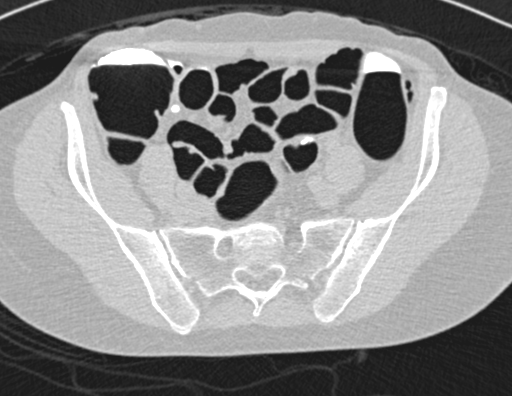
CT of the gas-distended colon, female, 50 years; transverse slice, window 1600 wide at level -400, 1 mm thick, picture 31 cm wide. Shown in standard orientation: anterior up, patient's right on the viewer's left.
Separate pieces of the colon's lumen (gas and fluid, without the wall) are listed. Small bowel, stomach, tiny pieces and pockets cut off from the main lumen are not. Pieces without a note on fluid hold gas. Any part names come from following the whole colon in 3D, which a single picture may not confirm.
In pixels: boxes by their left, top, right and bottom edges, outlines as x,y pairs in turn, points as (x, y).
The fluid lies against the anterior wall of the bowel, so the patient is prone (face down).
The slice lies about 5 cm below the top of the iliac crests. 4 separate pieces of colon lumen.
1. Cecum, on the patient's right: (l=89, t=49, r=181, b=137); 4.2 cm wide; 20% of it is fluid, tagged (2100 HU), up to 12 mm deep, fluid at (l=95, t=49, r=180, b=68).
2. Cecum, on the patient's right: (l=109, t=138, r=143, b=163); 1.4 cm wide.
3. Sigmoid colon, near the midline: outline (250,162,264,163,275,180,274,186,255,208,243,216,234,219,225,217,218,210,217,202,225,195,234,171); 2.4 cm wide.
4. Sigmoid colon near the descending colon, on the patient's left: (l=354, t=53, r=405, b=158); 3.0 cm wide; 15% of it is fluid, tagged (1170 HU), up to 13 mm deep, fluid at (l=364, t=53, r=399, b=73).